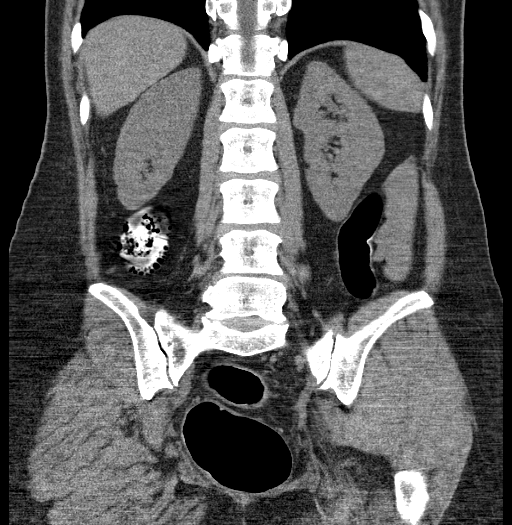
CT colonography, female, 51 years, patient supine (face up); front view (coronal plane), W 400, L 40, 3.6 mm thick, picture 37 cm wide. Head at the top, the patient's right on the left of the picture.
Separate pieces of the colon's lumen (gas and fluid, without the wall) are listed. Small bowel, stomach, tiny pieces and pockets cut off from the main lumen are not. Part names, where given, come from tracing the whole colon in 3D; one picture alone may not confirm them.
Boxes give (left top right bottom), outlines (x y x y ...) and points (x y), in pixels.
The open lumen of the colon shows in 4 places.
Ascending colon near the hepatic flexure, on the patient's right, at (119 208 170 271): 3.3 cm wide, part gas, part fluid. Rectum near the sigmoid colon, near the midline, at (184 403 290 491): 5.0 cm wide, gas only. Sigmoid colon, near the midline, at (211 367 261 402): 2.3 cm wide, gas-filled, no fluid. Descending colon, on the patient's left, at (339 201 378 293): 2.1 cm wide, almost all gas.